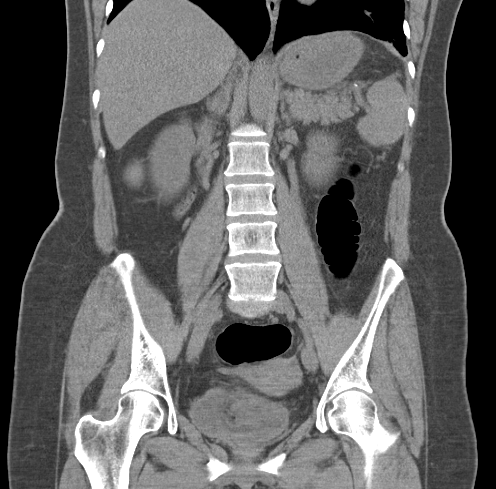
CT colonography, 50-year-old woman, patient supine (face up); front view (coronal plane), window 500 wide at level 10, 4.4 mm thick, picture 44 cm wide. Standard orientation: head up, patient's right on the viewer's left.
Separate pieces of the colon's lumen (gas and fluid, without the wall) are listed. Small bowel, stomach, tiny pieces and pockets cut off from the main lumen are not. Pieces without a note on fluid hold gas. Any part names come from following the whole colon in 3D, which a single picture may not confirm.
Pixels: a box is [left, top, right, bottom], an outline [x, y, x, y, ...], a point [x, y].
Colon lumen: 3 pieces.
1. Sigmoid colon, across the midline: [217, 324, 290, 362]; 3.2 cm wide.
2. Descending colon near the sigmoid colon, on the patient's left: [317, 196, 359, 272]; 3.1 cm wide.
3. Descending colon, on the patient's left: [331, 187, 350, 197]; 0.8 cm wide.